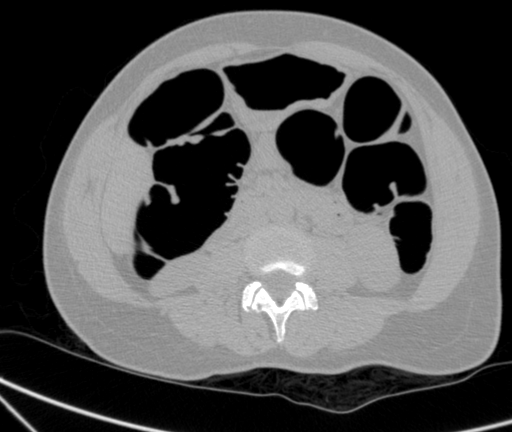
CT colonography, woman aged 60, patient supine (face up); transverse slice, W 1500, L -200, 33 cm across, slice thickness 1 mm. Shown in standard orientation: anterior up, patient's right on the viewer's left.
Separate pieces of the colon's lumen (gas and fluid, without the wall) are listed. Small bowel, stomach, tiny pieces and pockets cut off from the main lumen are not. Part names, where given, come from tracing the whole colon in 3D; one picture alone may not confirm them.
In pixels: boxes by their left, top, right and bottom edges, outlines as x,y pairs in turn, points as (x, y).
Level: about 5 cm above the iliac crests. 7 separate pieces of colon lumen.
1. Transverse colon, on the patient's right: outline (202,69,219,78,222,86,220,105,188,131,168,137,161,144,154,145,147,138,145,144,135,140,129,132,129,124,140,105,164,82,182,73); 3.4 cm wide; gas-filled, no fluid.
2. Ascending colon near the right colic (hepatic) flexure, on the patient's right: outline (139,252,147,256,153,257,163,263,151,276,147,278,138,273,135,267,135,258); 1.3 cm wide; no fluid.
3. Right colic (hepatic) flexure, on the patient's right: outline (222,113,228,114,232,125,208,134,221,137,238,129,249,145,246,161,235,163,241,168,239,177,226,174,233,181,224,185,236,187,229,196,233,200,223,212,223,221,198,247,166,258,155,252,137,230,139,210,152,202,150,192,154,185,167,191,171,204,180,202,174,184,155,178,154,155,168,147,198,144,205,135,195,133); 3.6 cm wide; no fluid.
4. Sigmoid colon, near the midline: (l=277, t=110, r=343, b=184); 3.5 cm wide; gas only.
5. Sigmoid colon, on the patient's left: (l=343, t=142, r=424, b=211); 3.0 cm wide; filled with gas.
6. Transverse colon, on the patient's left: (l=344, t=77, r=399, b=141); 3.4 cm wide; no fluid.
7. Descending colon, on the patient's left: (l=390, t=202, r=430, b=272); 2.4 cm wide; no fluid.